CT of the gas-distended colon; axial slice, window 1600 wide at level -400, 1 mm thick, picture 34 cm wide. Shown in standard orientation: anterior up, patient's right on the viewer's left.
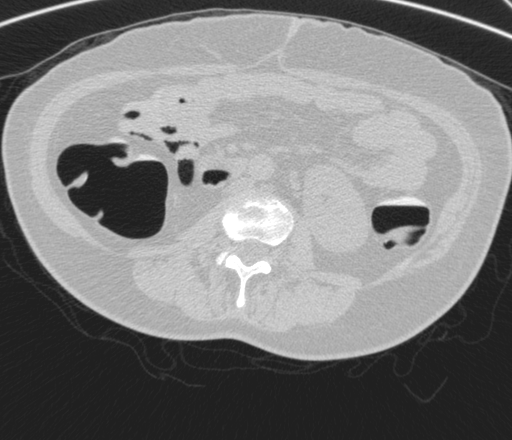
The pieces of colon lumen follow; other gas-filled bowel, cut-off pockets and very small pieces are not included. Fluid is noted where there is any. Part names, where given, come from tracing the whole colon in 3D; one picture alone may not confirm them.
Positions are pixels; a box gives two corners and an outline is an SVG path.
The fluid lies against the anterior wall of the bowel, so the patient is prone.
The slice lies about 4 cm above the iliac crests. Colon lumen: 2 pieces.
Ascending colon, on the patient's right, at x1=57 y1=139 x2=166 y2=237: 4.2 cm wide, a little fluid, about 180 HU, up to 5 mm deep, fluid at x1=134 y1=155 x2=158 y2=161. Descending colon, on the patient's left, at x1=372 y1=197 x2=427 y2=232: 1.9 cm wide, 25% of it is fluid, tagged bright, near 260 HU, up to 7 mm deep, fluid at x1=378 y1=197 x2=424 y2=207.